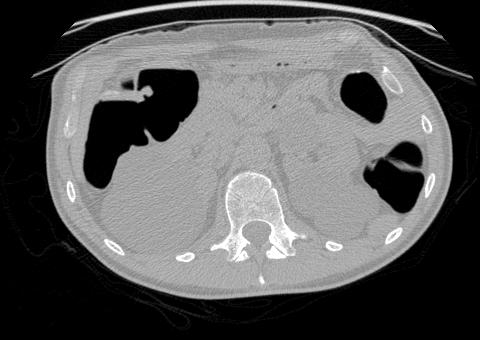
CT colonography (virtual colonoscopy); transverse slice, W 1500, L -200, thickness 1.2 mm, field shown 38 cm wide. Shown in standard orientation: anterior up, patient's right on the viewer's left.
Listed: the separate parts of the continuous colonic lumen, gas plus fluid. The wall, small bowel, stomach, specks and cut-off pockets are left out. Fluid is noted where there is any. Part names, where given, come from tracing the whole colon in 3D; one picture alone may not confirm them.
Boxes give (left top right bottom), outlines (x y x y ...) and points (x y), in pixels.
Position: prone (face down), as the fluid layers on the anterior side.
Level: about 12 cm above the iliac crests. 4 separate pieces of colon lumen.
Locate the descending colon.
On the patient's left, outline (381 159 403 172 422 175 422 185 413 205 407 211 396 210 380 196 375 187 366 181 365 170 367 168 367 170 373 171), 2.8 cm wide; on the patient's left, outline (406 142 413 144 418 148 421 156 420 164 414 165 401 159 395 159 393 156 388 155 395 147), 1.4 cm wide.
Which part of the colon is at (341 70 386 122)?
Transverse colon, 3.0 cm wide.
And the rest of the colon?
Hepatic flexure running into the ascending colon, on the patient's right, outline (168 60 192 67 198 87 194 106 164 140 157 140 144 127 147 143 130 144 117 157 106 185 95 186 84 171 95 106 108 92 125 95 125 101 143 102 144 96 154 93 149 84 138 89 144 66), 4.0 cm wide, fluid fills about 10%, not tagged, about 70 HU, up to 9 mm deep, fluid at (144 60 192 70) and (100 92 127 101).
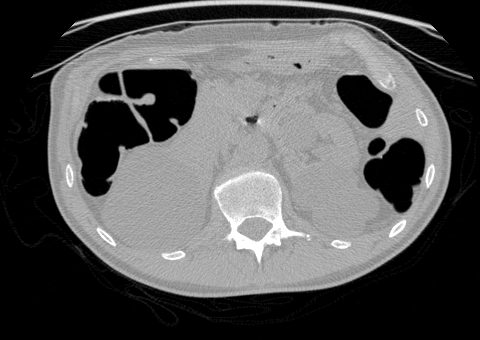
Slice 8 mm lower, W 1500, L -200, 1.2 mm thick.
Colon lumen: 5 pieces.
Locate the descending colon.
On the patient's left, outline (401 139 411 139 418 143 424 157 422 174 418 177 419 181 410 186 410 204 403 211 397 210 378 187 373 188 364 174 369 161 382 159 390 147), 3.2 cm wide; on the patient's left, (368 138 384 154), 1.0 cm wide.
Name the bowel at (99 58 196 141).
Transverse colon running into the hepatic flexure, 3.2 cm wide, about 15% fluid, not tagged, about 70 HU, fluid at outline (152 58 179 60 183 62 186 65 186 67 182 69 125 69 121 75 122 78 120 80 119 79 118 71 129 63 133 61 146 60).
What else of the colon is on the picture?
Hepatic flexure running into the ascending colon, on the patient's right, outline (97 98 102 98 101 102 121 101 126 104 145 131 148 141 127 148 119 144 115 169 105 179 110 182 108 189 93 195 83 184 83 162 78 144 83 128 88 127 86 113), 3.5 cm wide.
Transverse colon, on the patient's left, outline (348 72 357 72 358 76 365 76 374 87 390 97 391 101 385 118 378 126 370 127 364 124 339 95 337 83), 2.7 cm wide.
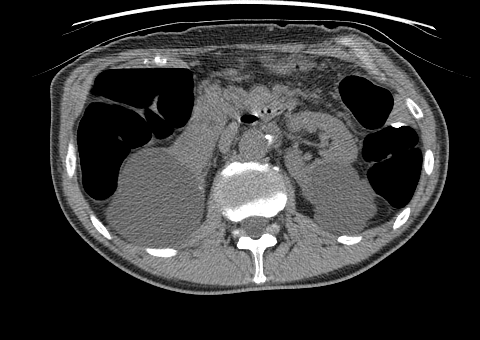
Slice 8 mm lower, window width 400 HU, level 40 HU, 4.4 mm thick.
Colon lumen: 5 pieces.
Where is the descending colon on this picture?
On the patient's left, (365 122 420 206), 3.0 cm wide, a little fluid, tagged bright, near 500 HU, up to 5 mm deep, fluid at (390 122 406 128).
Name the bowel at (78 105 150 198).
Hepatic flexure running into the ascending colon, 3.2 cm wide.
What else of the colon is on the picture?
Transverse colon running into the hepatic flexure, on the patient's right, outline (155 58 181 59 188 64 185 69 190 73 188 90 192 103 188 117 179 126 173 125 158 107 169 90 157 91 145 103 136 105 103 94 95 84 98 70 108 62), 3.3 cm wide, 20% of it is fluid, not tagged, about 50 HU, up to 13 mm deep, fluid at (97 58 188 74).
Hepatic flexure, on the patient's right, outline (149 113 155 115 167 124 170 128 169 132 165 134 157 133 150 123 148 115), 1.0 cm wide.
Transverse colon, on the patient's left, (340 77 392 127), 2.9 cm wide.